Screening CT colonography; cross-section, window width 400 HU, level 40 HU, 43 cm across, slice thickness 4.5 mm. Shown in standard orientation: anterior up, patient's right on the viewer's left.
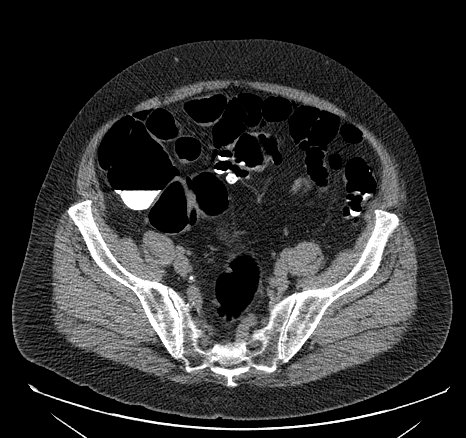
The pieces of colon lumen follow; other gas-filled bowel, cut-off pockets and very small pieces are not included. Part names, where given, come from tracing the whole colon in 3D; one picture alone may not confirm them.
In pixels: boxes by their left, top, right and bottom edges, outlines as x,y pairs in turn, points as (x, y).
The fluid lies against the back wall of the bowel, so the patient is supine (face up).
Height: about 9 cm below the top of the iliac crests. 9 separate pieces of colon lumen.
1. Cecum, on the patient's right: outline (126,117,132,122,125,136,133,134,137,122,141,124,177,171,158,189,150,204,140,209,127,205,115,191,109,177,114,165,111,162,105,168,100,161,106,136); 5.0 cm wide; about 15% fluid, contrast-tagged, about 1080 HU, up to 20 mm deep, fluid at (l=115, t=188, r=158, b=209).
2. Sigmoid colon, on the patient's right: (l=150, t=183, r=185, b=231); 2.9 cm wide; gas-filled, no fluid.
3. Sigmoid colon, near the midline: (l=196, t=174, r=226, b=212); 2.5 cm wide; gas only.
4. Sigmoid colon, near the midline: (l=216, t=162, r=229, b=169); 0.7 cm wide; gas-filled; some tagged residue lies along the wall.
5. Rectosigmoid region, near the midline: (l=218, t=261, r=255, b=311); 3.0 cm wide; gas only.
6. Sigmoid colon, near the midline: outline (245,134,250,139,250,142,253,146,255,154,255,160,253,164,250,161,249,162,247,158,246,159,239,154,236,148,236,145,240,138); 1.5 cm wide; filled with gas.
7. Sigmoid colon, on the patient's left: (l=273, t=144, r=280, b=163); 0.7 cm wide; filled with gas.
8. Sigmoid colon, on the patient's left: (l=331, t=156, r=339, b=168); 0.9 cm wide; no fluid.
9. Sigmoid colon, on the patient's left: (l=346, t=159, r=370, b=190); 1.9 cm wide; filled with gas.
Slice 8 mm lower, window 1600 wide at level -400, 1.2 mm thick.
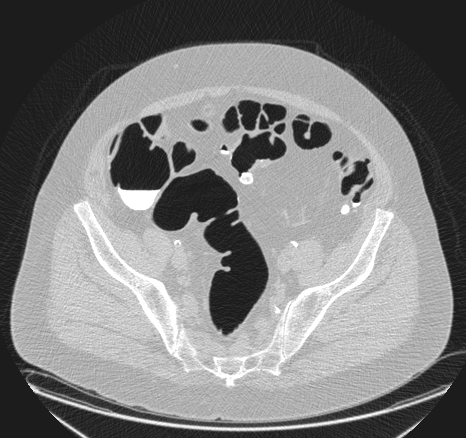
Colon lumen: 6 pieces.
1. Cecum, on the patient's right: outline (135,123,142,131,141,136,151,141,148,149,151,151,158,147,165,153,169,170,168,177,157,189,152,203,145,209,128,206,111,175,111,163,119,150,124,132); 4.7 cm wide; 20% of it is fluid, tagged bright, near 1140 HU, up to 23 mm deep, fluid at (l=116, t=185, r=157, b=209).
2. Sigmoid colon near the rectum, near the midline: outline (206,169,235,193,236,205,223,214,237,212,237,218,229,224,244,226,267,268,258,298,227,333,214,323,210,310,215,273,231,270,221,261,232,251,219,251,204,235,217,218,200,221,198,213,192,211,182,227,165,229,153,216,163,192,175,178); 4.1 cm wide; gas-filled, no fluid.
3. Sigmoid colon, near the midline: outline (266,132,269,132,267,139,272,146,276,137,282,141,285,146,283,154,273,159,269,157,256,158,250,166,239,175,239,171,232,164,232,158,233,153,241,144,243,136,246,134,249,139,252,139); 2.0 cm wide; gas-filled; some tagged residue lies along the wall.
4. Sigmoid colon, on the patient's left: (l=274, t=124, r=284, b=133); 0.7 cm wide; gas only.
5. Sigmoid colon, on the patient's left: outline (366,159,368,160,368,162,365,165,367,173,363,182,353,183,349,187,347,192,343,193,343,179,351,175,355,171,356,162,363,163,366,161); 1.2 cm wide; gas-filled, no fluid.
6. Sigmoid colon, on the patient's left: (l=353, t=193, r=359, b=206); 0.6 cm wide; 40% of it is fluid, contrast-tagged, about 780 HU, up to 6 mm deep, fluid at (l=353, t=201, r=358, b=206).
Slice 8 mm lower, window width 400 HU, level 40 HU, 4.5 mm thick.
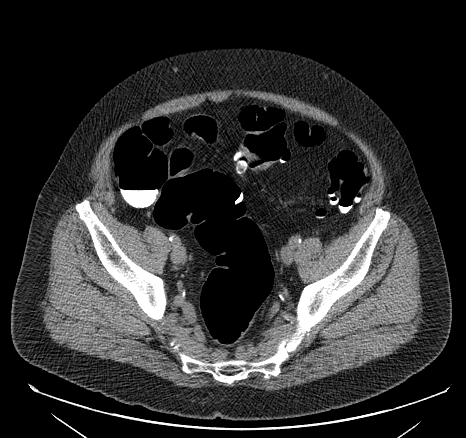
4 separate pieces of colon lumen.
1. Cecum, on the patient's right: (l=115, t=128, r=165, b=206); 3.6 cm wide; about 20% fluid, tagged (1110 HU), up to 17 mm deep, fluid at (l=121, t=188, r=156, b=206).
2. Sigmoid colon near the rectum, near the midline: outline (204,170,227,177,237,187,239,194,232,206,242,204,244,212,234,220,244,218,255,226,272,269,269,291,238,335,224,342,207,324,202,294,214,270,230,268,217,263,217,258,227,251,213,253,201,244,196,231,208,220,204,217,194,222,192,210,179,227,163,226,155,214,163,188,170,180); 5.0 cm wide; gas-filled; some tagged residue lies along the wall.
3. Sigmoid colon, on the patient's left: outline (280,124,284,124,283,133,281,135,283,139,283,149,278,157,274,159,266,159,253,147,250,142,245,144,248,135,253,136,254,139,268,135,275,127); 2.2 cm wide; filled with gas.
4. Sigmoid colon, on the patient's left: outline (345,151,353,154,355,157,355,165,359,163,362,165,358,172,363,176,359,187,350,200,351,207,347,211,342,211,339,208,339,205,343,197,342,189,346,180,337,173,335,176,336,182,334,183,331,164,333,161,335,166,339,161,339,155); 1.8 cm wide; 5% of it is fluid, tagged (970 HU), up to 7 mm deep, fluid at (l=339, t=204, r=351, b=211).